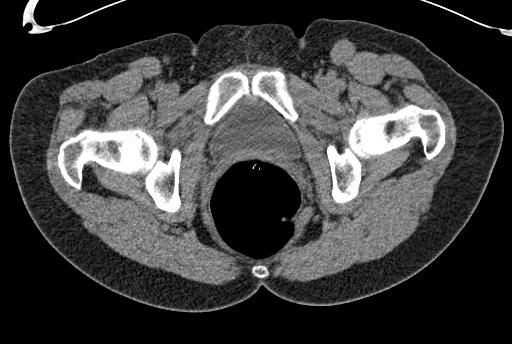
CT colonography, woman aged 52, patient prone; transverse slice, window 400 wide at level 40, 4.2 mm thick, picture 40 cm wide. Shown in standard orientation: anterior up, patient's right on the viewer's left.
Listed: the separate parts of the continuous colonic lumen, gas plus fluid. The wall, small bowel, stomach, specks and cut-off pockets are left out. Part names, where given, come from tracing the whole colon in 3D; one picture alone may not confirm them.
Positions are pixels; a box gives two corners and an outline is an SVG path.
Height: about 17 cm below the iliac crests. The open lumen of the colon shows in one place.
Rectum, across the midline, at x1=211 y1=163 x2=299 y2=256: 5.3 cm wide, filled with gas.